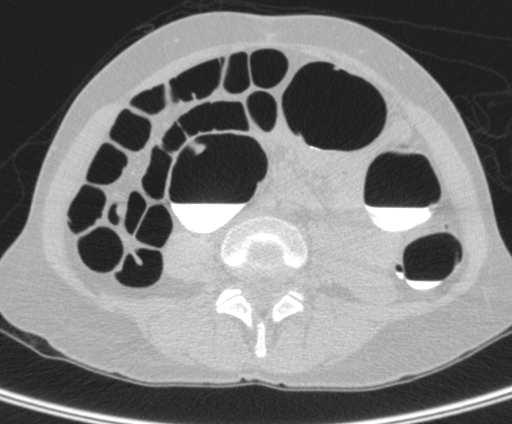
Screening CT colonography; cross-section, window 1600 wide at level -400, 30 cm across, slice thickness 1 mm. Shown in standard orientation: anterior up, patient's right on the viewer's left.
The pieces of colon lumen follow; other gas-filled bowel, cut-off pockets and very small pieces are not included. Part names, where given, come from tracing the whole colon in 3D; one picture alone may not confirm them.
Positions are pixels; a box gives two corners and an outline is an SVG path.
The fluid lies against the back wall of the bowel, so the patient is supine (face up).
Height: about 2 cm above the top of the iliac crests. 4 separate pieces of colon lumen.
1. Ascending colon, on the patient's right: x1=170 y1=134 x2=266 y2=232; 4.2 cm wide; 25% of it is fluid, tagged (1480 HU), up to 20 mm deep, fluid at x1=172 y1=198 x2=245 y2=232.
2. Transverse colon, on the patient's left: x1=283 y1=62 x2=385 y2=149; 4.5 cm wide; no fluid.
3. Transverse colon, on the patient's left: x1=365 y1=153 x2=439 y2=231; 4.0 cm wide; 30% of it is fluid, tagged bright, near 870 HU, up to 18 mm deep, fluid at x1=365 y1=202 x2=431 y2=231.
4. Descending colon, on the patient's left: x1=404 y1=234 x2=460 y2=288; 2.7 cm wide; 15% of it is fluid, contrast-tagged, about 830 HU, up to 8 mm deep, fluid at x1=406 y1=276 x2=441 y2=288.